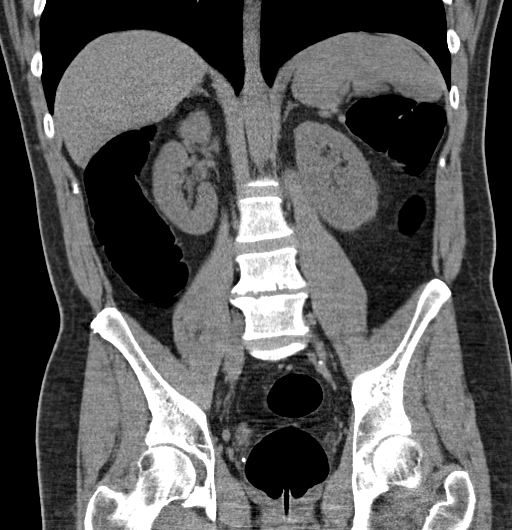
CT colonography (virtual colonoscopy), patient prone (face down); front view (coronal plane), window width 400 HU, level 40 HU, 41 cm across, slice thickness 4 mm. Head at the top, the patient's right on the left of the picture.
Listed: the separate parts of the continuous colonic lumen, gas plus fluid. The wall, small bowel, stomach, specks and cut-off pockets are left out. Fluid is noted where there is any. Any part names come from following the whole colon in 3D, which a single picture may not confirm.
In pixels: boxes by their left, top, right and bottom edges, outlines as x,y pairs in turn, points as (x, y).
The open lumen of the colon shows in 5 places.
Hepatic flexure running into the ascending colon, on the patient's right, at outline (130,132,136,132,147,142,133,181,172,237,168,247,178,250,180,255,174,264,185,269,181,286,161,298,150,299,139,293,110,259,97,232,87,191,90,162,108,143): 5.1 cm wide. Rectum, near the midline, at (l=247, t=429, r=327, b=496): 2.9 cm wide. Rectosigmoid region at (l=269, t=375, r=321, b=415): 3.3 cm wide. Descending colon, on the patient's left, at outline (385,98,414,103,396,116,399,122,408,113,413,119,415,108,422,105,434,105,443,112,441,133,418,172,413,172,418,162,406,162,396,153,391,155,389,146,384,150,375,148,347,123,348,112,358,102): 3.4 cm wide. Descending colon, on the patient's left, at (l=402, t=201, r=421, b=228): 1.3 cm wide.